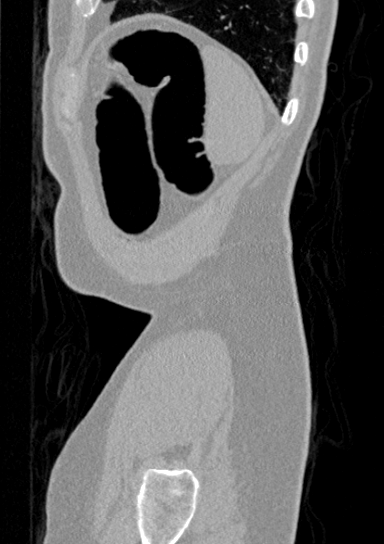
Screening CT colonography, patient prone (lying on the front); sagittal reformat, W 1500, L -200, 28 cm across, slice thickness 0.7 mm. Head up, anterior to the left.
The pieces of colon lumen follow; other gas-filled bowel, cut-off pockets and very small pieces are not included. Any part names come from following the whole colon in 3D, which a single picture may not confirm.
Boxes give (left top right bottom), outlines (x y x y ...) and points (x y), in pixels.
The plane lies 13 cm left of the midline. 2 separate pieces of colon lumen.
Transverse colon at (96 85 159 232): 4.0 cm wide, filled with gas. Descending colon running into the left colic (splenic) flexure at outline (146 30 177 34 192 42 199 55 204 91 201 135 186 141 200 142 203 149 194 156 197 159 205 155 209 163 212 178 201 191 181 190 165 177 157 163 152 114 157 94 171 76 163 76 155 86 141 84 121 61 112 57 111 50 119 40): 3.7 cm wide, gas only.